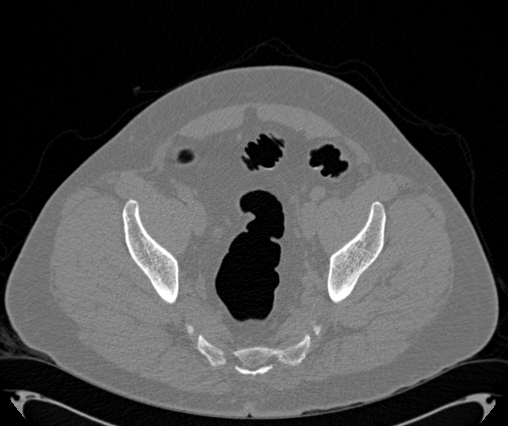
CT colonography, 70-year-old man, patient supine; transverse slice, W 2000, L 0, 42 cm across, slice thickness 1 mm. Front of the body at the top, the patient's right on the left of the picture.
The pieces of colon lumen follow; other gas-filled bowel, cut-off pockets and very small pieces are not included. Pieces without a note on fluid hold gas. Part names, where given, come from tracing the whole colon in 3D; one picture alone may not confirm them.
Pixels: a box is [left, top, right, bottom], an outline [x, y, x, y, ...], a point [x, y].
Level: about 10 cm below the iliac crests. The open lumen of the colon shows in 3 places.
1. Rectum near the sigmoid colon, near the midline: [216, 191, 283, 320]; 4.7 cm wide.
2. Sigmoid colon, near the midline: outline [262, 134, 272, 141, 275, 139, 282, 144, 277, 145, 281, 151, 281, 155, 277, 157, 277, 160, 273, 162, 272, 166, 257, 164, 257, 168, 253, 167, 251, 169, 248, 167, 243, 158, 247, 160, 250, 159, 250, 156, 245, 148, 248, 147, 248, 143, 250, 142, 258, 145, 259, 143, 257, 140, 261, 139, 260, 135]; 1.9 cm wide.
3. Sigmoid colon, on the patient's left: outline [326, 145, 331, 145, 334, 149, 337, 149, 339, 152, 338, 159, 340, 161, 346, 162, 347, 164, 345, 169, 340, 171, 337, 175, 332, 176, 331, 173, 326, 175, 322, 174, 321, 171, 324, 168, 324, 165, 322, 163, 313, 166, 310, 164, 312, 151, 316, 151]; 1.6 cm wide.